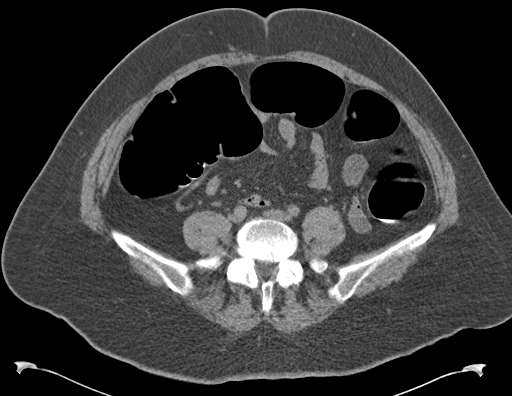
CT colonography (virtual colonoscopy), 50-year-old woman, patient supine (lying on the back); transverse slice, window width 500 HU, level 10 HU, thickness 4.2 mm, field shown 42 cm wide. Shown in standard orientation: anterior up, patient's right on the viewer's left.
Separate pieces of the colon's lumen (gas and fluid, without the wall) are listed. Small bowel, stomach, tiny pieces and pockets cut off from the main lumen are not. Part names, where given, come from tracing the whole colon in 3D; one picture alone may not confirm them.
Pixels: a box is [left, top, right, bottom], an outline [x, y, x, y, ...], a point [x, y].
Level: about 1 cm below the top of the iliac crests. Colon lumen: 4 pieces.
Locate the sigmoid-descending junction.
On the patient's left, [370, 185, 423, 222], 2.8 cm wide, fluid fills about 5%, tagged (350 HU), up to 5 mm deep, fluid at [382, 217, 393, 222].
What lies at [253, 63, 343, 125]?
Sigmoid colon, 4.1 cm wide, filled with gas.
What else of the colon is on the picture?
Stretch from the ascending colon to the cecum, on the patient's right, outline [216, 67, 225, 68, 237, 80, 244, 104, 261, 129, 257, 145, 245, 153, 228, 155, 219, 141, 215, 159, 201, 163, 197, 159, 194, 163, 201, 172, 192, 176, 186, 171, 186, 183, 179, 182, 173, 189, 154, 195, 131, 191, 122, 180, 120, 164, 126, 144, 135, 143, 133, 130, 140, 117, 155, 97, 166, 91, 170, 95, 167, 102, 176, 105, 179, 99, 172, 88, 178, 82], 5.7 cm wide, gas only.
Sigmoid colon, on the patient's left, [347, 91, 398, 139], 3.1 cm wide, filled with gas.
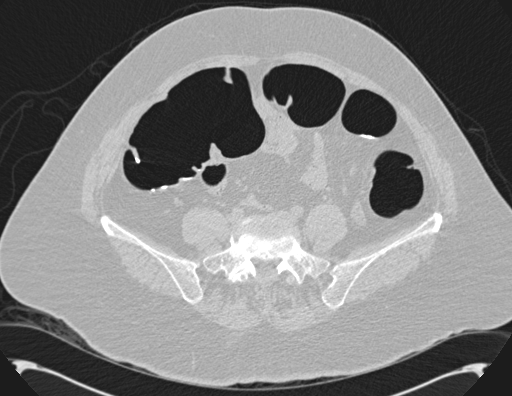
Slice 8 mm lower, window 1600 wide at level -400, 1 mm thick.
The open lumen of the colon shows in 4 places.
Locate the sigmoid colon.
On the patient's left, [263, 64, 344, 126], 4.0 cm wide, no fluid; on the patient's left, [342, 90, 395, 136], 3.5 cm wide, gas, with bright residue at its wall.
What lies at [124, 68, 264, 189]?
Cecum near the ascending colon, 5.9 cm wide, gas, with bright residue at its wall.
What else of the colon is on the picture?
Sigmoid-descending junction, on the patient's left, [370, 151, 422, 216], 3.7 cm wide, gas only.
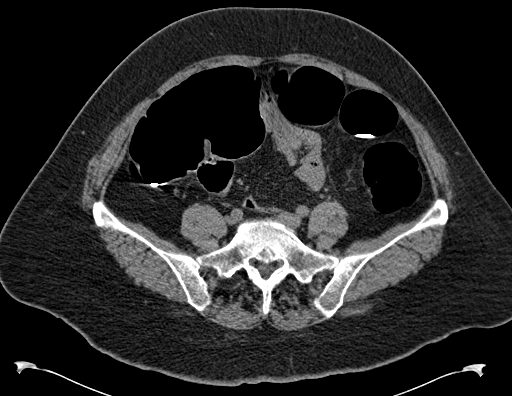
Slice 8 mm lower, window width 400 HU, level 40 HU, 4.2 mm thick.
Colon lumen: 5 pieces.
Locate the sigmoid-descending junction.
On the patient's left, [364, 143, 419, 210], 3.3 cm wide, gas only.
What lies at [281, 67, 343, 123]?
Sigmoid colon, 3.5 cm wide, filled with gas.
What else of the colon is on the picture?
Cecum near the ascending colon, on the patient's right, outline [224, 67, 245, 68, 252, 73, 255, 85, 258, 81, 256, 107, 263, 125, 261, 141, 249, 152, 230, 157, 213, 152, 211, 140, 202, 135, 201, 157, 194, 168, 186, 168, 163, 181, 148, 182, 141, 163, 131, 154, 140, 121, 148, 119, 155, 102, 191, 77, 208, 71, 207, 75, 215, 79, 215, 69], 5.2 cm wide, gas, with bright residue at its wall.
Sigmoid colon, near the midline, [276, 73, 285, 87], 0.6 cm wide, filled with gas.
Sigmoid colon, on the patient's left, [341, 91, 396, 134], 3.4 cm wide, gas, with bright residue at its wall.